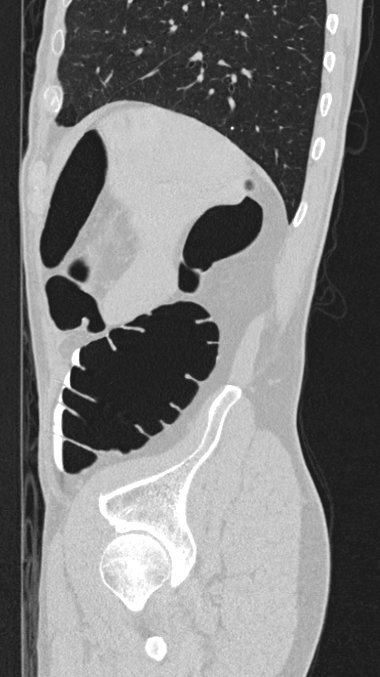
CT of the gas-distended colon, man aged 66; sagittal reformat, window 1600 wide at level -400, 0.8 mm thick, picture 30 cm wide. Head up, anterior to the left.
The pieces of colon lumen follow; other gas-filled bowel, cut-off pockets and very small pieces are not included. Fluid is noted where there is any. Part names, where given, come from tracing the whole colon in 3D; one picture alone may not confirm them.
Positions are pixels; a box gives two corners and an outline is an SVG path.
Patient prone (face down): fluid settles along the anterior wall.
The plane lies 9 cm right of the midline. Colon lumen: 5 pieces.
Colonic loop at outline M91 130L99 136L104 150L103 183L70 247L57 264L47 266L40 246L55 187L77 143Z: 3.3 cm wide. Colonic loop at outline M55 276L65 278L94 300L104 325L102 330L96 332L89 330L90 320L85 315L80 319V324L73 328L61 329L56 325L50 312L46 291L47 282Z: 3.0 cm wide. Colonic loop at outline M177 302L202 307L209 315L194 323H213L218 333L217 340L206 341L217 344L207 376L183 375L197 385L189 403L181 409L171 400L177 416L170 423L159 419L162 428L153 434L134 423L148 438L127 452L61 436L95 458L76 472L60 468L54 458V409L68 371L86 369L72 361L73 353L104 337L115 351L113 329L143 333V327L125 325Z: 6.1 cm wide, 5% of it is fluid, tagged (700 HU), up to 13 mm deep, fluid at x1=72 y1=350 x2=81 y2=365, x1=63 y1=370 x2=71 y2=387 and x1=52 y1=392 x2=67 y2=468. Colonic loop at x1=70 y1=261 x2=87 y2=281: 1.3 cm wide. Colonic loop at outline M246 197L261 208V223L256 236L242 249L212 261L204 270L190 267L196 274L197 285L192 291L181 289L179 268L181 263L187 266L183 251L194 224L207 210L238 205Z: 3.9 cm wide.